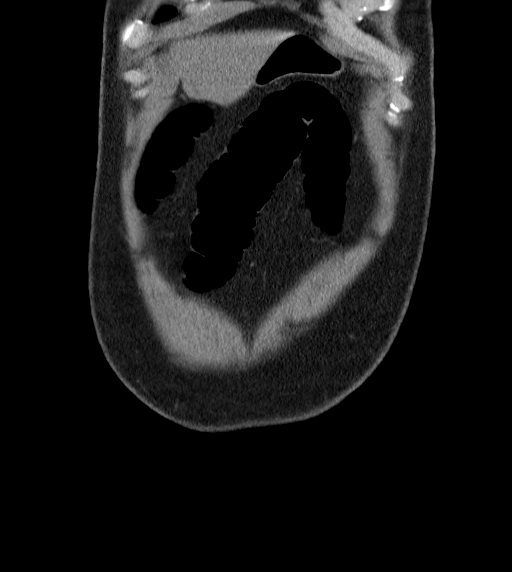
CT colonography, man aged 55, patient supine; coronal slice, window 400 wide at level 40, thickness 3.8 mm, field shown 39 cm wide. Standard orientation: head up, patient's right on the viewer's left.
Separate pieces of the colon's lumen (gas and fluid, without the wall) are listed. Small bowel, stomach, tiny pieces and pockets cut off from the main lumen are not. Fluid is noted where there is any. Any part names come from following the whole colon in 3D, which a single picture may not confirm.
Pixels: a box is [left, top, right, bottom], an outline [x, y, x, y, ...], a point [x, y].
Colon lumen: 3 pieces.
1. Transverse colon, on the patient's right: [140, 166, 171, 196]; 2.1 cm wide.
2. Transverse colon near the right colic (hepatic) flexure, on the patient's right: outline [188, 109, 205, 111, 207, 120, 201, 128, 194, 127, 195, 134, 188, 130, 186, 132, 191, 139, 190, 149, 182, 161, 172, 166, 146, 161, 151, 145, 162, 126, 175, 114]; 2.7 cm wide.
3. Transverse colon, across the midline: outline [304, 83, 330, 95, 347, 123, 347, 172, 338, 219, 332, 226, 318, 223, 307, 201, 305, 181, 310, 173, 304, 170, 303, 153, 316, 119, 301, 114, 304, 130, 300, 147, 281, 177, 274, 181, 268, 197, 253, 210, 253, 224, 247, 227, 251, 235, 248, 243, 239, 247, 232, 273, 215, 285, 193, 285, 185, 270, 187, 258, 194, 254, 207, 259, 193, 244, 193, 227, 198, 217, 210, 216, 199, 206, 200, 183, 215, 162, 232, 155, 229, 145, 267, 97]; 4.5 cm wide.